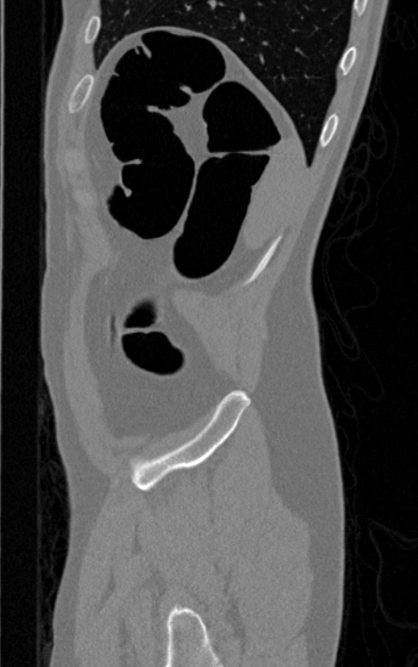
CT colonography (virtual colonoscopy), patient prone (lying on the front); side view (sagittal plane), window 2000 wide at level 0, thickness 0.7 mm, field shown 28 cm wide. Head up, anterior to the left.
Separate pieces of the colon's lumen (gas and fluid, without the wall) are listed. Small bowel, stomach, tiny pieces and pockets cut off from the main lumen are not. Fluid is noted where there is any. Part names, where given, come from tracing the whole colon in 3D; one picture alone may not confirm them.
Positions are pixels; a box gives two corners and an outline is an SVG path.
The plane lies 11 cm left of the midline. Colon lumen: 5 pieces.
Left colic (splenic) flexure running into the transverse colon at outline M160 30L209 41L222 57L224 72L201 91L179 85L189 96L183 105L145 106L146 111L169 121L172 133L193 162L188 196L176 223L162 235L146 238L120 224L110 212L109 200L117 186L127 198L132 193L123 182L124 166L138 165L143 160L136 157L122 161L113 151L114 142L109 140L101 117V103L113 75L119 76L115 70L125 53L133 49L138 55L139 46L149 60L152 52L142 36Z: 3.8 cm wide. Descending colon at x1=123 y1=332 x2=182 y2=373: 2.4 cm wide. Descending colon at x1=126 y1=304 x2=153 y2=326: 1.3 cm wide. Descending colon at outline M230 153L268 159L258 179L249 186L245 214L227 257L208 274L186 276L175 264L174 248L184 232L199 170L208 159H221Z: 3.6 cm wide. Descending colon at x1=203 y1=81 x2=279 y2=151: 3.9 cm wide.